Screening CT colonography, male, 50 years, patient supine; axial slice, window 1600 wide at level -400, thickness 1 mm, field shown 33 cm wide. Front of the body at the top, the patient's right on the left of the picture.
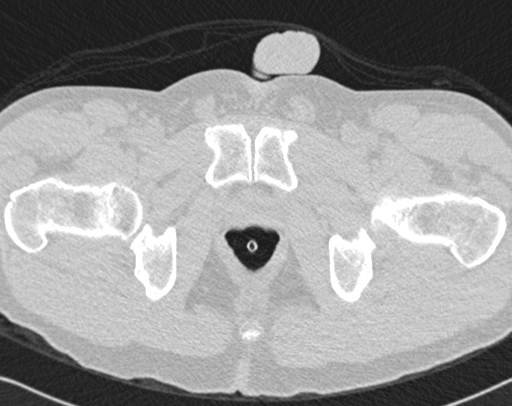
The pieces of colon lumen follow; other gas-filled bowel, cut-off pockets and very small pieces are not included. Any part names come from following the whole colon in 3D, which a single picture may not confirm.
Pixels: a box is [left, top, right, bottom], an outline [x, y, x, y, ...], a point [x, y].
Level: about 17 cm below the iliac crests. Colon lumen: one piece.
Rectum, near the midline, at outline [248, 228, 259, 228, 267, 233, 275, 232, 278, 236, 278, 240, 269, 258, 262, 265, 254, 269, 248, 267, 240, 260, 226, 238, 226, 234, 229, 231, 240, 232]: 2.4 cm wide, gas-filled, no fluid.